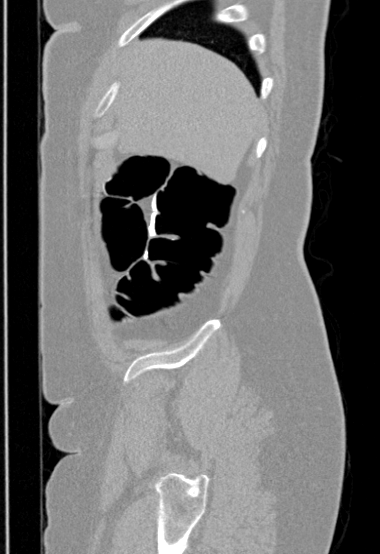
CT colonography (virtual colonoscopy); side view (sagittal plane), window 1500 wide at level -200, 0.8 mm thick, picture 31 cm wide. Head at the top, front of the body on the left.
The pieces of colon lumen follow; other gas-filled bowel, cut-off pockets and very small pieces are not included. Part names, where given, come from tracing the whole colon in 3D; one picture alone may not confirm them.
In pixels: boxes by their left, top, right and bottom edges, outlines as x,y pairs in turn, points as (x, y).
Position: prone (lying on the front), as the fluid layers on the anterior side.
The plane lies 13 cm right of the midline. Colon lumen: 4 pieces.
1. Transverse colon: (l=100, t=197, r=146, b=270); 3.6 cm wide; gas, with bright residue at its wall.
2. Transverse colon: (l=106, t=156, r=169, b=200); 3.3 cm wide; gas only.
3. Cecum: (l=110, t=307, r=124, b=320); 0.8 cm wide; gas only.
4. Ascending colon near the cecum: outline (185,166,199,176,234,189,223,225,211,221,205,224,219,234,220,250,209,257,209,270,200,269,200,280,190,291,178,292,178,300,173,304,134,315,117,300,117,296,131,299,117,291,119,281,125,276,130,281,130,270,140,260,148,264,154,281,161,280,155,265,164,266,167,260,149,258,150,240,175,241,181,237,167,232,149,235,152,199,165,190,174,172); 4.4 cm wide; a little fluid, tagged bright, near 1020 HU, fluid at (l=148, t=199, r=160, b=235).